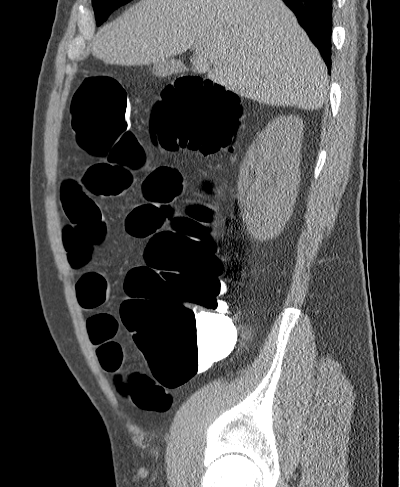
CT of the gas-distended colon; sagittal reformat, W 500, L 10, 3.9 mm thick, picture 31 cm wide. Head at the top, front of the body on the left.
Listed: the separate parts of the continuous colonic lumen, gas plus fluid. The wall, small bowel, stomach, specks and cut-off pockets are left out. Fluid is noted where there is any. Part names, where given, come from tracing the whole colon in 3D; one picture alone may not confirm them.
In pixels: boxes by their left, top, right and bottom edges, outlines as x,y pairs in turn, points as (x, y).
The fluid lies against the posterior wall of the bowel, so the patient is supine (lying on the back).
The plane lies 8 cm right of the midline. The open lumen of the colon shows in 6 places.
Transverse colon at (l=71, t=77, r=130, b=152): 4.1 cm wide, about 5% fluid, contrast-tagged, about 800 HU, up to 9 mm deep, fluid at (l=120, t=102, r=130, b=126). Transverse colon at outline (127,133,130,133,133,136,142,150,143,160,139,165,136,166,121,163,118,161,111,161,108,159,111,155,112,150): 1.9 cm wide. Stretch from the ascending colon to the cecum at outline (162,232,177,233,202,245,209,242,213,247,212,255,220,268,215,278,223,285,223,291,214,299,225,308,188,299,176,301,198,314,223,314,236,330,236,341,227,355,173,387,154,376,152,365,133,337,138,330,130,330,121,316,121,305,126,301,161,301,127,293,125,281,131,270,147,268,166,283,168,279,161,272,178,276,183,273,148,264,147,247): 5.4 cm wide, about 20% fluid, tagged bright, near 1150 HU, up to 35 mm deep, fluid at (l=219, t=281, r=223, b=292), (l=216, t=301, r=225, b=309) and (l=192, t=311, r=236, b=371). Transverse colon running into the right colic (hepatic) flexure at (l=151, t=77, r=240, b=153): 4.3 cm wide. Ascending colon at outline (180,219,190,220,197,223,205,230,204,235,207,238,186,233,176,228,175,222,176,220): 1.1 cm wide. Ascending colon at (l=190, t=209, r=208, b=221): 0.7 cm wide.